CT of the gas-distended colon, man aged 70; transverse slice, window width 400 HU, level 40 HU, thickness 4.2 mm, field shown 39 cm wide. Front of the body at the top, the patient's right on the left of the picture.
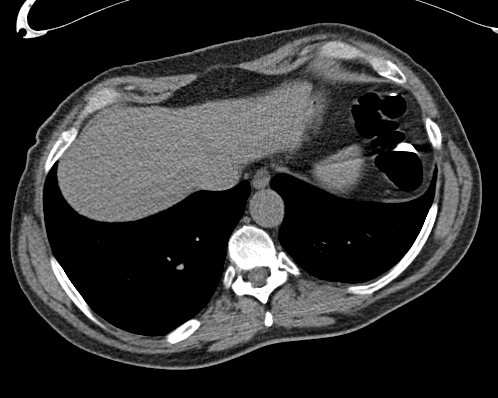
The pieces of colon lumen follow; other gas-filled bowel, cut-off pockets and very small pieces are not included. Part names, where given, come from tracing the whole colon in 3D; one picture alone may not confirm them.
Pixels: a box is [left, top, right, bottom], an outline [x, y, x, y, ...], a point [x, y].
Position: prone, as the fluid layers on the anterior side.
The slice lies about 17 cm above the iliac crests. The open lumen of the colon shows in 2 places.
1. Splenic flexure running into the transverse colon, on the patient's left: outline [368, 95, 374, 95, 379, 101, 395, 96, 403, 100, 404, 107, 402, 112, 394, 116, 380, 107, 372, 110, 376, 115, 377, 121, 394, 125, 392, 128, 386, 129, 383, 132, 384, 135, 395, 132, 401, 134, 401, 138, 396, 142, 390, 144, 375, 143, 382, 136, 381, 134, 365, 134, 358, 127, 358, 122, 353, 112, 356, 106, 361, 107, 363, 105, 360, 100]; 1.5 cm wide; no fluid.
2. Splenic flexure, on the patient's left: outline [402, 143, 409, 144, 414, 148, 414, 154, 420, 170, 418, 184, 409, 189, 399, 186, 390, 178, 388, 171, 381, 169, 376, 161, 381, 155, 396, 153, 396, 148]; 2.5 cm wide; about 10% fluid, contrast-tagged, about 1740 HU, up to 9 mm deep, fluid at [396, 143, 414, 153].
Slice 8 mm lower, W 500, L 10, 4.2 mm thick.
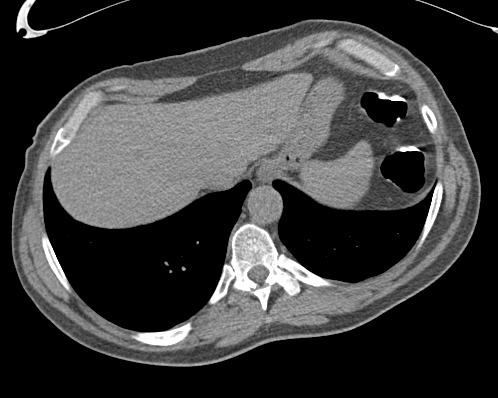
The open lumen of the colon shows in 2 places.
1. Transverse colon near the splenic flexure, on the patient's left: [362, 93, 405, 121]; 1.5 cm wide; about 10% fluid, tagged bright, near 840 HU, up to 5 mm deep, fluid at [386, 96, 403, 101].
2. Splenic flexure, on the patient's left: [382, 147, 423, 183]; 2.3 cm wide; fluid fills about 10%, tagged (560 HU), up to 5 mm deep, fluid at [402, 147, 417, 153].
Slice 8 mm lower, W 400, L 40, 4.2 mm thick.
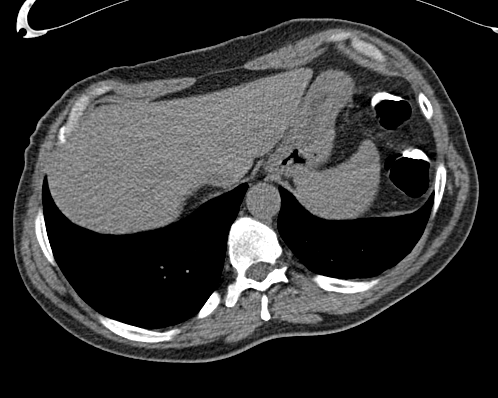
Colon lumen: 2 pieces.
1. Transverse colon near the splenic flexure, on the patient's left: [379, 94, 409, 127]; 1.9 cm wide; 20% of it is fluid, tagged (1450 HU), up to 7 mm deep, fluid at [379, 94, 401, 102].
2. Descending colon near the splenic flexure, on the patient's left: [391, 151, 427, 195]; 2.6 cm wide; about 15% fluid, tagged (1090 HU), up to 9 mm deep, fluid at [403, 151, 426, 161].